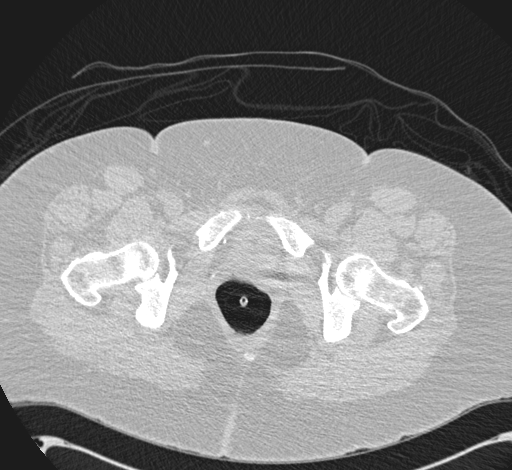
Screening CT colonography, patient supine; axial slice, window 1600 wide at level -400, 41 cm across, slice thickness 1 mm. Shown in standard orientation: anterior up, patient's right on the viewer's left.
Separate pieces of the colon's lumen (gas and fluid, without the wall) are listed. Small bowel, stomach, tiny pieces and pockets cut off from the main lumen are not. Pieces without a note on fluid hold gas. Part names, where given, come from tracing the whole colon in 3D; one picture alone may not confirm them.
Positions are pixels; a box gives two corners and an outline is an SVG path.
Height: about 16 cm below the top of the iliac crests. Colon lumen: one piece.
Rectum, near the midline, at x1=216 y1=281 x2=270 y2=332: 3.5 cm wide.